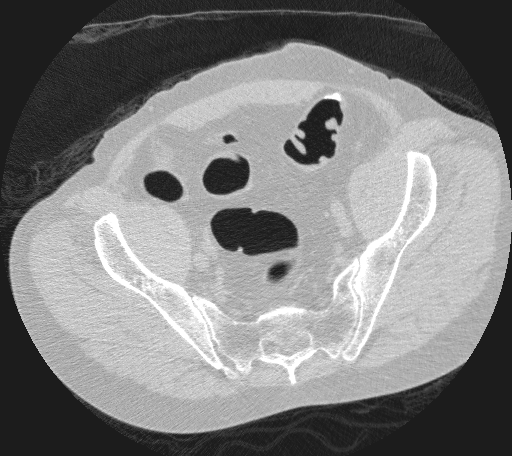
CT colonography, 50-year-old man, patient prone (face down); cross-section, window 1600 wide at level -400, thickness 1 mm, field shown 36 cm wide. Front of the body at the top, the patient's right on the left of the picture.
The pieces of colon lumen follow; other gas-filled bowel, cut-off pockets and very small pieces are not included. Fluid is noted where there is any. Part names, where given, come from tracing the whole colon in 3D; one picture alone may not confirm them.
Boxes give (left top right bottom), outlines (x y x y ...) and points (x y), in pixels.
The slice lies about 8 cm below the iliac crests. Colon lumen: 5 pieces.
1. Cecum, on the patient's right: (145 172 181 200); 1.8 cm wide.
2. Sigmoid colon, near the midline: (203 157 248 193); 2.4 cm wide.
3. Sigmoid colon near the rectum, near the midline: (211 208 296 254); 2.8 cm wide.
4. Upper rectum or lowest sigmoid colon, near the midline: (270 264 285 278); 0.7 cm wide.
5. Sigmoid colon, on the patient's left: outline (334 93 341 97 338 102 341 113 340 122 339 124 334 116 330 116 324 121 324 127 335 132 330 134 330 139 334 143 332 155 322 154 317 158 317 162 297 161 287 153 285 144 289 140 299 153 302 155 307 153 305 145 296 137 302 140 306 137 306 133 299 125 307 119 312 109 323 100 324 96); 1.8 cm wide; about 5% fluid, tagged bright, near 610 HU, up to 7 mm deep, fluid at (323 93 341 102).
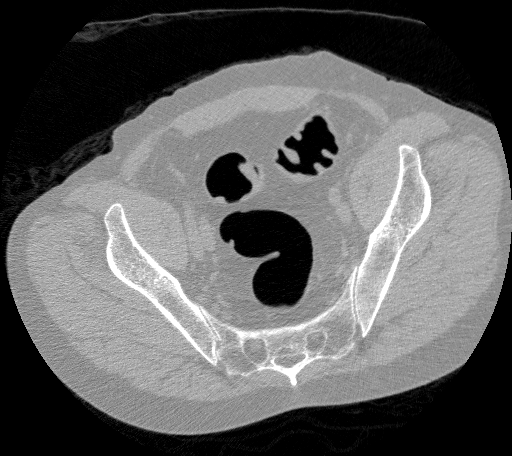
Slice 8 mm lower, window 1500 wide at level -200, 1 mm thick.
Colon lumen: 3 pieces.
1. Sigmoid colon, near the midline: (206 153 251 201); 2.3 cm wide.
2. Sigmoid colon near the rectum, near the midline: (220 211 311 304); 3.2 cm wide.
3. Sigmoid colon, on the patient's left: outline (314 117 320 117 325 122 327 130 333 137 336 151 331 152 324 147 320 150 321 155 331 160 331 163 324 166 320 161 313 162 314 174 288 170 277 161 279 159 278 151 280 150 292 164 300 164 298 152 285 143 291 137 300 141 303 138 301 132 308 123 313 121); 1.9 cm wide.
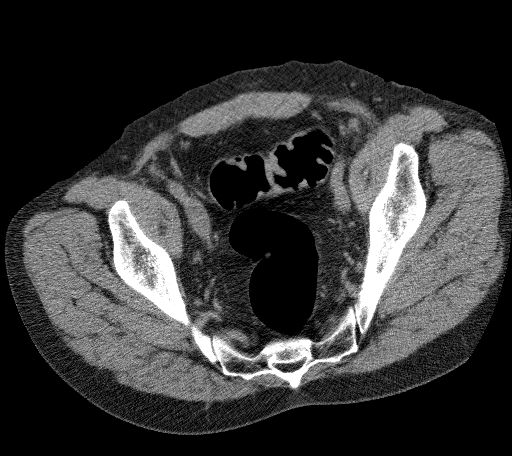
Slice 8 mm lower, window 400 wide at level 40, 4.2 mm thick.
3 separate pieces of colon lumen.
1. Sigmoid colon, near the midline: outline (253 157 258 157 261 160 266 186 258 188 255 191 255 196 245 200 241 205 239 205 237 198 233 198 230 200 230 207 225 207 213 190 212 178 215 170 222 165 248 173 250 166 246 158); 2.2 cm wide.
2. Sigmoid colon near the rectum, near the midline: (230 213 316 329); 4.5 cm wide.
3. Sigmoid colon, on the patient's left: outline (317 135 322 136 327 142 316 139 317 144 330 155 327 161 319 154 316 154 313 160 316 165 325 168 325 171 321 177 316 177 313 180 313 184 310 184 308 178 303 175 299 180 293 182 286 167 280 163 280 158 276 153 279 147 283 146 288 153 293 153 296 150 295 143 298 139 313 138); 1.8 cm wide.